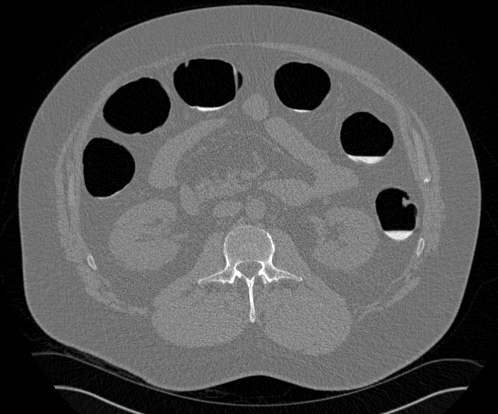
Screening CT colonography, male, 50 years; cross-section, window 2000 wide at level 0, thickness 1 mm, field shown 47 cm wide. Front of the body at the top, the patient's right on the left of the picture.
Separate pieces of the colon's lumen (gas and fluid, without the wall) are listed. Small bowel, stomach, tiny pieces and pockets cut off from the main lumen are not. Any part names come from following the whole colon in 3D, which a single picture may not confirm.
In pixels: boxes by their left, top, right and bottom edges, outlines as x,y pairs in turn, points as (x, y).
Position: supine (lying on the back), as the fluid layers on the back side.
The slice lies about 8 cm above the iliac crests. The open lumen of the colon shows in 6 places.
1. Colon, on the patient's right: (l=83, t=138, r=134, b=195); 4.6 cm wide; gas, with bright residue at its wall.
2. Colon, on the patient's right: (l=103, t=78, r=169, b=133); 4.8 cm wide; filled with gas.
3. Colon, on the patient's right: (l=174, t=59, r=234, b=110); 4.8 cm wide; fluid fills about 5%, tagged (770 HU), up to 6 mm deep, fluid at (l=192, t=105, r=220, b=110).
4. Colon, on the patient's left: (l=275, t=62, r=329, b=112); 4.3 cm wide; filled with gas.
5. Colon, on the patient's left: (l=341, t=112, r=392, b=162); 4.2 cm wide; fluid fills about 10%, tagged (710 HU), up to 8 mm deep, fluid at (l=348, t=154, r=382, b=162).
6. Colon, on the patient's left: (l=376, t=189, r=415, b=239); 3.0 cm wide; fluid fills about 15%, tagged (750 HU), up to 10 mm deep, fluid at (l=385, t=229, r=411, b=239).
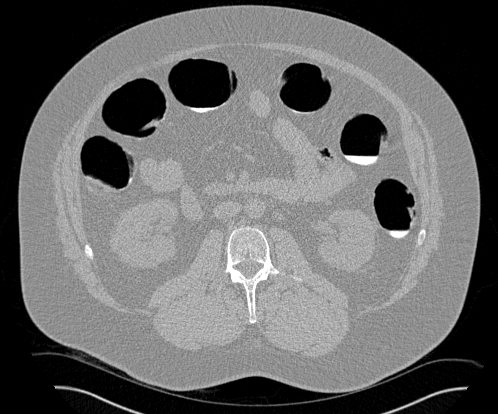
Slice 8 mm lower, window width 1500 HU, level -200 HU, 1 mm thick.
6 separate pieces of colon lumen.
1. Colon, on the patient's right: (l=81, t=136, r=128, b=187); 3.6 cm wide; gas-filled, no fluid.
2. Colon, on the patient's right: (l=102, t=79, r=165, b=136); 4.2 cm wide; gas-filled, no fluid.
3. Colon, on the patient's right: (l=169, t=59, r=229, b=111); 4.6 cm wide; 5% of it is fluid, tagged (740 HU), up to 5 mm deep, fluid at (l=191, t=107, r=212, b=111).
4. Colon, on the patient's left: (l=280, t=63, r=330, b=111); 3.8 cm wide; gas only.
5. Colon, on the patient's left: (l=340, t=114, r=386, b=164); 3.6 cm wide; about 15% fluid, tagged bright, near 750 HU, up to 10 mm deep, fluid at (l=345, t=154, r=377, b=164).
6. Colon, on the patient's left: (l=374, t=179, r=413, b=237); 3.0 cm wide; fluid fills about 10%, tagged bright, near 680 HU, up to 8 mm deep, fluid at (l=387, t=229, r=407, b=237).
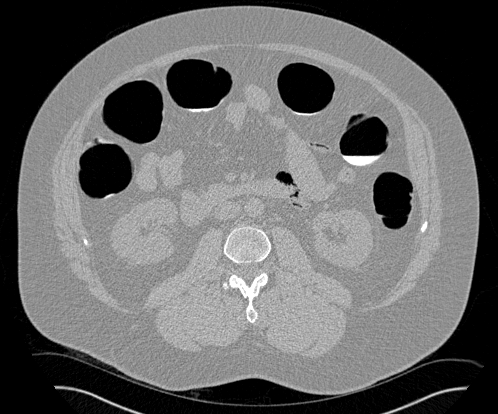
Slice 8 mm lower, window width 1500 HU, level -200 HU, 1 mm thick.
6 separate pieces of colon lumen.
1. Colon, on the patient's right: (l=79, t=144, r=131, b=197); 4.5 cm wide; gas, with bright residue at its wall.
2. Colon, on the patient's right: (l=103, t=81, r=162, b=142); 5.1 cm wide; filled with gas.
3. Colon, on the patient's right: (l=167, t=59, r=231, b=111); 4.6 cm wide; gas only.
4. Colon, on the patient's left: (l=278, t=63, r=333, b=115); 4.6 cm wide; no fluid.
5. Colon, on the patient's left: (l=340, t=117, r=387, b=165); 3.8 cm wide; 15% of it is fluid, tagged (790 HU), up to 11 mm deep, fluid at (l=343, t=154, r=379, b=165).
6. Colon, on the patient's left: (l=374, t=173, r=412, b=228); 3.3 cm wide; gas only.